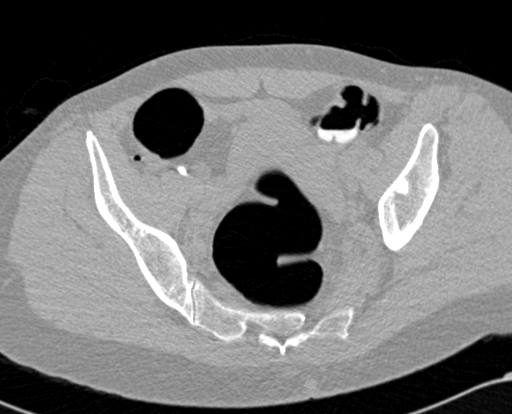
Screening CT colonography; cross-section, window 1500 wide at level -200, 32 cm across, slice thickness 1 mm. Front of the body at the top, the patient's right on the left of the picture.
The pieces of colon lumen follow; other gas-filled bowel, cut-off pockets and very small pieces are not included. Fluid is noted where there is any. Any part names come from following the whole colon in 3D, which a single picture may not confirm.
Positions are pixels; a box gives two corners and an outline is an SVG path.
Patient supine (face up): fluid settles along the posterior wall.
The slice lies about 11 cm below the top of the iliac crests. The open lumen of the colon shows in 3 places.
1. Cecum, on the patient's right: x1=134 y1=89 x2=203 y2=157; 3.8 cm wide.
2. Rectum near the sigmoid colon, near the midline: x1=213 y1=174 x2=321 y2=305; 4.1 cm wide.
3. Sigmoid colon, on the patient's left: outline M350 86L357 87L361 91L360 103L363 106L369 103L370 97L375 100L377 113L374 120L376 122L368 121L361 129L362 118L359 116L353 125L356 128L355 135L348 141L338 142L334 139H323L319 135L323 118L331 112L333 107L343 109L347 105L348 103L342 94Z; 1.9 cm wide; about 25% fluid, contrast-tagged, about 530 HU, up to 11 mm deep, fluid at x1=319 y1=126 x2=356 y2=142.